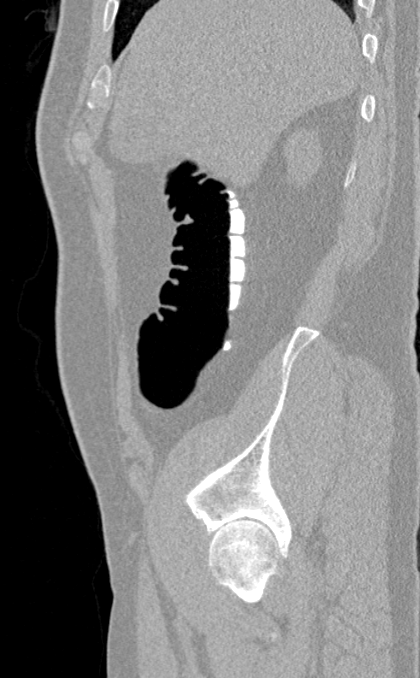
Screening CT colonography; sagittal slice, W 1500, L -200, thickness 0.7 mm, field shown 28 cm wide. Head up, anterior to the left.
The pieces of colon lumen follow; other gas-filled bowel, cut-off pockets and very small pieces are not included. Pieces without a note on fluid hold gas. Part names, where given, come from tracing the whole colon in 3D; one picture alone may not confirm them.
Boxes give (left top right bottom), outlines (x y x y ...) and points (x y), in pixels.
The fluid lies against the posterior wall of the bowel, so the patient is supine (lying on the back).
The plane lies 9 cm right of the midline. The open lumen of the colon shows in one place.
1. Ascending colon: outline (187 161 196 167 192 177 205 175 198 184 213 179 224 187 220 194 234 194 244 218 237 234 244 254 235 257 244 272 242 280 232 282 240 287 239 298 225 311 231 319 221 346 180 404 162 407 142 392 138 346 151 314 162 322 160 308 178 310 160 299 167 281 179 284 171 270 189 269 171 257 184 248 173 245 177 229 194 219 187 212 177 221 176 206 169 206 165 192 170 173); 4.3 cm wide; fluid fills about 10%, contrast-tagged, about 960 HU, up to 13 mm deep, fluid at (226 190 244 311).